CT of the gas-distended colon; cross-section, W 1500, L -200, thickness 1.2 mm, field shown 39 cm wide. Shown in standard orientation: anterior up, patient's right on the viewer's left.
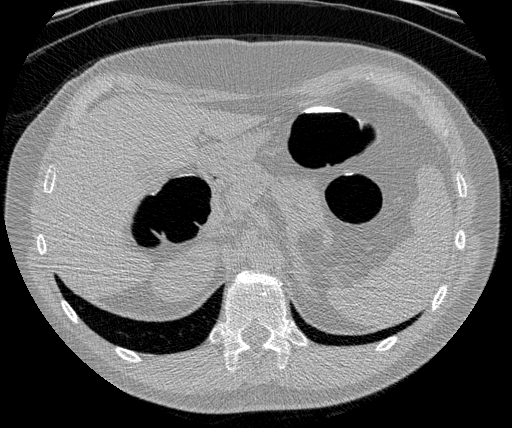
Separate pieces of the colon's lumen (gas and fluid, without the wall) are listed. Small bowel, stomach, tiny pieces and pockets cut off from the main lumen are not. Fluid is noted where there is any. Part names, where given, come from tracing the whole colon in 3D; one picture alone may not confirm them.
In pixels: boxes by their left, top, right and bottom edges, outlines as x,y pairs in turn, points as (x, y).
Position: prone, as the fluid layers on the front side.
Level: about 16 cm above the iliac crests. 3 separate pieces of colon lumen.
| Part | Side | Place | Width | Content |
| --- | --- | --- | --- | --- |
| colonic loop | on the patient's right | (l=132, t=176, r=210, b=246) | 3.5 cm | gas-filled; some tagged residue lies along the wall |
| colonic loop | on the patient's left | (l=288, t=107, r=373, b=167) | 4.4 cm | fluid fills about 5%, contrast-tagged, about 1340 HU, up to 6 mm deep, fluid at (l=303, t=107, r=341, b=114) |
| colonic loop | on the patient's left | (l=325, t=175, r=381, b=223) | 3.6 cm | gas |